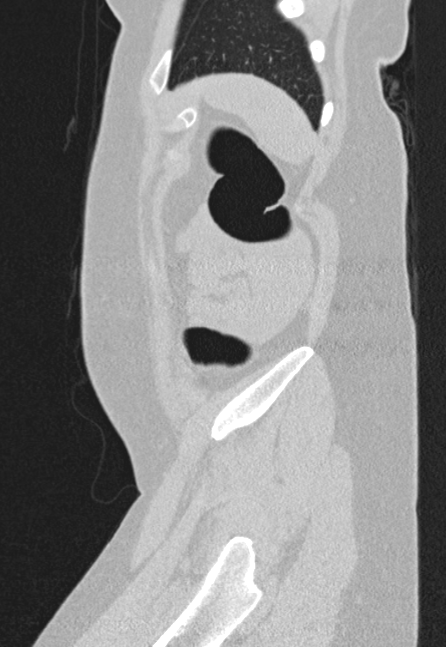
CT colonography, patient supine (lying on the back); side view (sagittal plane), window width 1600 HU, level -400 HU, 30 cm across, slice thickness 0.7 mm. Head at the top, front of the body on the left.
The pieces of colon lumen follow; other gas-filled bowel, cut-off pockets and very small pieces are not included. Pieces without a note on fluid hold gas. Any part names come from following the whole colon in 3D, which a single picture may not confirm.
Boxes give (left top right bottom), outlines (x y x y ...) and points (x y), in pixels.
The plane lies 12 cm left of the midline. Colon lumen: 2 pieces.
| Part | Place | Width |
| --- | --- | --- |
| loop of colon | (185 328 248 364) | 2.2 cm |
| loop of colon | (209 129 289 241) | 3.7 cm |